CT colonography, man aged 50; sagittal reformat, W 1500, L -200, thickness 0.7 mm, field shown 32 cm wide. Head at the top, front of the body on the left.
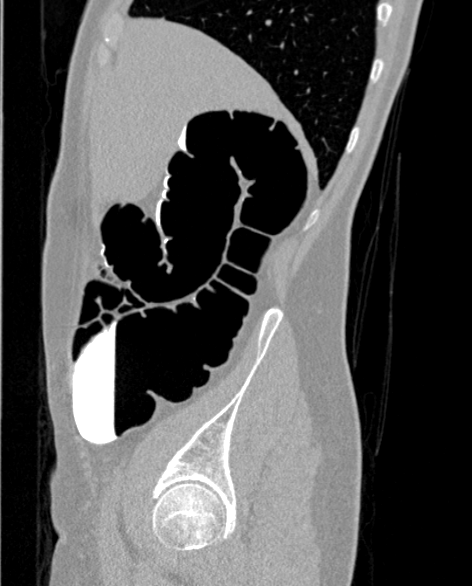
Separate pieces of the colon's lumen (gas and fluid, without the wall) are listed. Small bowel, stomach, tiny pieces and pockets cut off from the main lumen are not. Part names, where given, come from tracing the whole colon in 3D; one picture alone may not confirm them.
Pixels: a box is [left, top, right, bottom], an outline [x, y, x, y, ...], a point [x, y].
Patient prone (face down): fluid settles along the front wall.
The plane lies 11 cm right of the midline. 4 separate pieces of colon lumen.
Stretch from the ascending colon to the cecum at outline [212, 281, 247, 302, 246, 314, 231, 338, 224, 362, 214, 366, 203, 363, 208, 377, 204, 384, 192, 386, 185, 399, 173, 401, 147, 388, 145, 393, 154, 401, 154, 408, 141, 424, 115, 436, 84, 436, 73, 398, 73, 377, 86, 347, 100, 332, 133, 313, 139, 312, 143, 318, 147, 316, 145, 310, 154, 308, 176, 313, 177, 305, 183, 303, 199, 310, 199, 292, 205, 289, 216, 293]: 5.4 cm wide, 25% of it is fluid, tagged bright, near 1000 HU, up to 31 mm deep, fluid at [73, 323, 117, 436]. Stretch from the transverse colon to the ascending colon at outline [213, 111, 226, 111, 231, 119, 234, 111, 258, 113, 273, 119, 269, 131, 284, 124, 305, 167, 305, 196, 277, 233, 244, 224, 243, 202, 253, 197, 248, 189, 256, 180, 245, 177, 231, 155, 240, 192, 218, 265, 190, 293, 147, 301, 108, 262, 102, 222, 115, 205, 139, 208, 140, 221, 150, 219, 159, 236, 156, 265, 165, 264, 169, 275, 174, 266, 166, 244, 173, 236, 156, 222, 163, 182, 177, 152, 195, 157, 178, 144, 183, 126]: 4.9 cm wide, under 5% fluid, contrast-tagged, about 740 HU, fluid at [178, 125, 187, 150] and [156, 175, 171, 224]. Ascending colon at outline [224, 264, 227, 264, 230, 267, 242, 271, 245, 274, 251, 275, 255, 280, 255, 289, 253, 293, 247, 294, 239, 288, 232, 286, 231, 284, 221, 279, 218, 276, 218, 274]: 1.2 cm wide, gas only. Ascending colon at [227, 228, 269, 272]: 2.3 cm wide, no fluid.